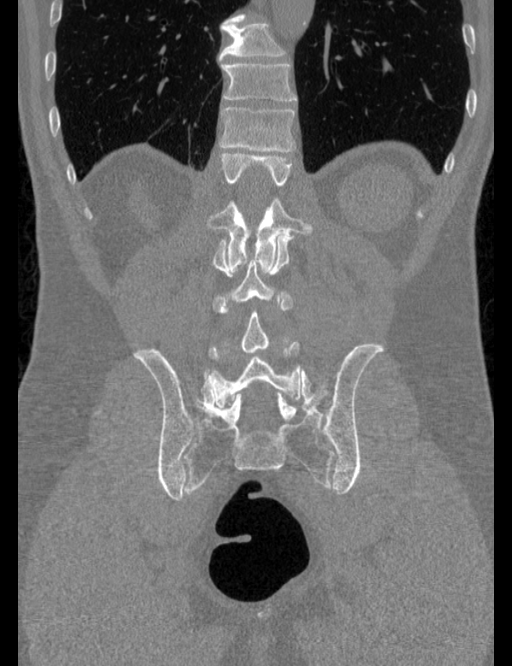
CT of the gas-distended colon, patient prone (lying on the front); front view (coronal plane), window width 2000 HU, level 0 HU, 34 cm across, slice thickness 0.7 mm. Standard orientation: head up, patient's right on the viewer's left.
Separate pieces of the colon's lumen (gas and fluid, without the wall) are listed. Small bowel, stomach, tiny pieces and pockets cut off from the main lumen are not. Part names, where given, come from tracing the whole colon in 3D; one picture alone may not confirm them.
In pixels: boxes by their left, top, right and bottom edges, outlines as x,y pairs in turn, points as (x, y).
Colon lumen: one piece.
1. Rectum, near the midline: (l=210, t=482, r=308, b=600); 3.9 cm wide; filled with gas.